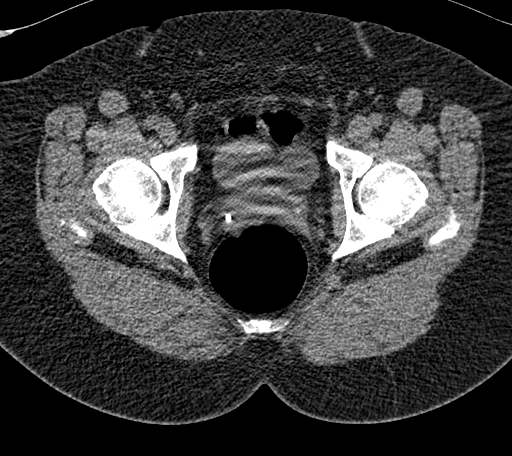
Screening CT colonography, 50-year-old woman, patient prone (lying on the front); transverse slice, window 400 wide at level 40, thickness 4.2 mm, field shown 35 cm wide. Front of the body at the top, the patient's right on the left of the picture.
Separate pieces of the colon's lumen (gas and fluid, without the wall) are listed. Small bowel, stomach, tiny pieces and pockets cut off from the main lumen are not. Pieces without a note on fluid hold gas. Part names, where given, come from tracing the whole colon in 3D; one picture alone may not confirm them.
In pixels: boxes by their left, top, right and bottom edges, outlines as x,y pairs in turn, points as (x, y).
Level: about 14 cm below the top of the iliac crests. The open lumen of the colon shows in 3 places.
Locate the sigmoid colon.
Near the midline, (l=230, t=123, r=250, b=133), 0.5 cm wide; near the midline, (l=274, t=117, r=291, b=140), 0.9 cm wide.
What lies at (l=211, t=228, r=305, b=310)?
Rectum, 5.4 cm wide.